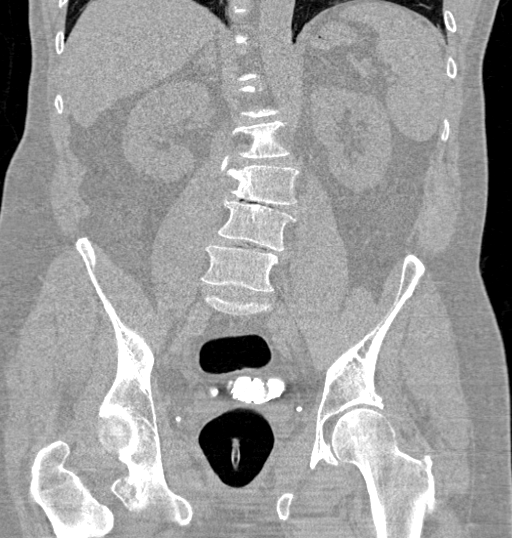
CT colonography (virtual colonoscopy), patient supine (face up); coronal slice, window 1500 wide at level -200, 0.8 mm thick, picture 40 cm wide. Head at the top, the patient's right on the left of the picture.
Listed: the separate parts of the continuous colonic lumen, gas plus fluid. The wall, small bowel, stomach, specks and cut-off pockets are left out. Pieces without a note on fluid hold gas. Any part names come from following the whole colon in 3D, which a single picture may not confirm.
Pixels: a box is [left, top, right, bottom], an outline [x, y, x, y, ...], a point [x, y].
The open lumen of the colon shows in 3 places.
1. Rectum, near the midline: [199, 410, 273, 486] (less an island that is not lumen, at outline [231, 437, 237, 437, 240, 440, 241, 457, 237, 471, 235, 471, 232, 468, 230, 462]); 2.6 cm wide.
2. Sigmoid colon, near the midline: [200, 335, 270, 372]; 2.6 cm wide.
3. Sigmoid colon, near the midline: [229, 376, 283, 404]; 2.1 cm wide; filled with fluid, tagged bright, near 1290 HU.